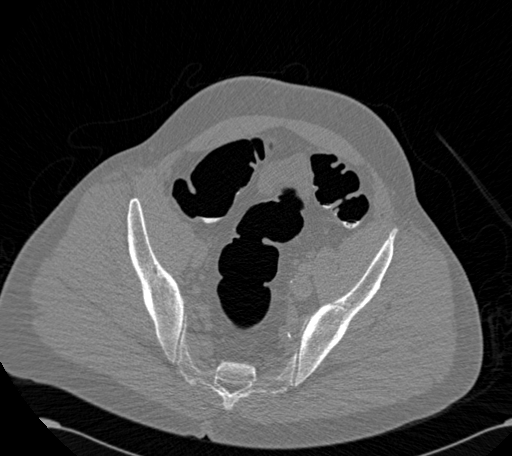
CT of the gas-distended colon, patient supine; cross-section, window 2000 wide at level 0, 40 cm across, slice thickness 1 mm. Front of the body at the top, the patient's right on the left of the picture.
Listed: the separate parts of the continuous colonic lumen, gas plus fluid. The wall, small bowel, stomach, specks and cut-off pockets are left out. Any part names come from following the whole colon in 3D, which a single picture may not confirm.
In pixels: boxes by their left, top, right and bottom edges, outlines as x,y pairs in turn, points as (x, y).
The slice lies about 9 cm below the iliac crests. Colon lumen: 3 pieces.
| Part | Side | Place | Width | Content |
| --- | --- | --- | --- | --- |
| colonic loop | on the patient's right | outline (252,139,262,142,264,156,261,159,253,149,255,162,248,162,253,170,246,184,234,193,226,212,221,216,188,215,173,196,175,182,179,179,185,181,188,191,194,195,197,191,191,174,208,154,232,142) | 3.6 cm | gas-filled; some tagged residue lies along the wall |
| colonic loop | near the midline | outline (288,189,294,191,302,204,298,211,302,226,286,241,261,238,263,245,274,247,278,254,274,276,262,283,269,290,268,306,255,323,237,324,224,310,217,290,223,278,219,271,221,253,234,238,241,236,237,227,251,207,270,201,278,203,279,196) | 3.9 cm | no fluid |
| colonic loop | on the patient's left | outline (315,154,335,156,336,160,329,164,331,168,343,164,344,167,339,171,342,175,347,171,356,175,357,189,348,192,343,198,350,200,360,195,365,197,368,206,357,226,346,227,340,222,338,206,344,200,342,197,322,204,318,200,315,193,319,187,314,184,315,174,311,164,311,156) | 2.2 cm | fluid fills about 5%, tagged bright, near 430 HU, up to 7 mm deep, fluid at (l=340, t=219, r=361, b=227) |